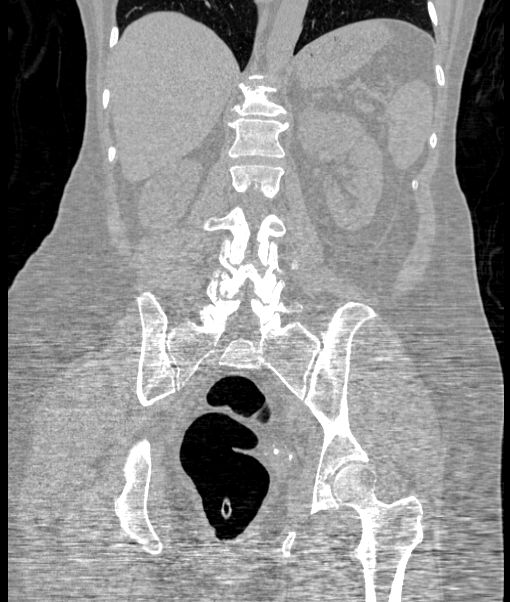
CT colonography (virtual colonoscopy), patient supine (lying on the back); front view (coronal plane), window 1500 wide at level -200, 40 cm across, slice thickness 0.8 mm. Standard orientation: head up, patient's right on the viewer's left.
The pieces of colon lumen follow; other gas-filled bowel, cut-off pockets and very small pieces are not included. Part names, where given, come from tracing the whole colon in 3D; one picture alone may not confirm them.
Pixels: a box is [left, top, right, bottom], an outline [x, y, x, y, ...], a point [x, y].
2 separate pieces of colon lumen.
1. Colon: outline [211, 413, 225, 415, 253, 433, 257, 440, 254, 446, 231, 449, 255, 459, 268, 474, 267, 489, 256, 513, 246, 525, 236, 528, 243, 529, 239, 533, 226, 539, 216, 535, 217, 525, 210, 523, 203, 499, 182, 466, 181, 459, 185, 458, 180, 457, 186, 431, 198, 418]; 5.1 cm wide; gas-filled; some tagged residue lies along the wall.
2. Colon, near the midline: [207, 377, 264, 416]; 2.5 cm wide; filled with gas.